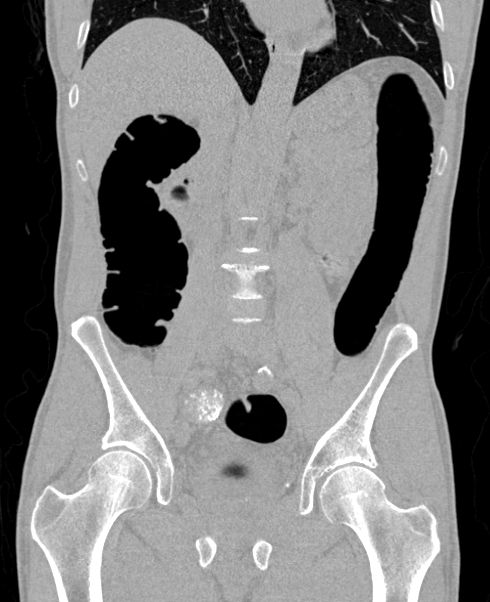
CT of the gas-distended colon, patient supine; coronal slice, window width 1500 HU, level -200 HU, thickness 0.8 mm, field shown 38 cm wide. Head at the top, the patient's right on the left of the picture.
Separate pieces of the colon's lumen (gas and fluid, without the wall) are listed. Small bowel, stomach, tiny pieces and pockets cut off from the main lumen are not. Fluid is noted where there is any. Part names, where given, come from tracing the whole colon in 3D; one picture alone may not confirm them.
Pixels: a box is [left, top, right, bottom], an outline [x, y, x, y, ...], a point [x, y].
The open lumen of the colon shows in 4 places.
Stretch from the hepatic flexure to the cecum, on the patient's right, at [98, 115, 199, 346]: 5.1 cm wide. Sigmoid colon, on the patient's right, at [178, 391, 229, 421]: 2.2 cm wide, filled with fluid, tagged (250 HU). Rectosigmoid region, near the midline, at [226, 395, 285, 442]: 3.0 cm wide. Descending colon near the sigmoid colon, on the patient's left, at outline [398, 74, 411, 79, 427, 113, 432, 135, 430, 169, 408, 260, 396, 290, 366, 346, 354, 354, 345, 354, 335, 342, 335, 315, 375, 230, 379, 185, 377, 108, 384, 83]: 4.3 cm wide.